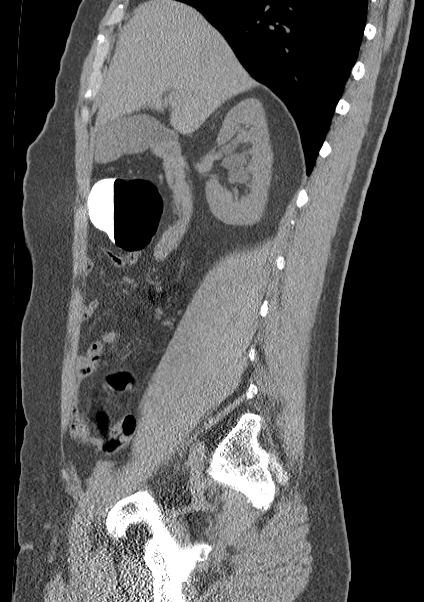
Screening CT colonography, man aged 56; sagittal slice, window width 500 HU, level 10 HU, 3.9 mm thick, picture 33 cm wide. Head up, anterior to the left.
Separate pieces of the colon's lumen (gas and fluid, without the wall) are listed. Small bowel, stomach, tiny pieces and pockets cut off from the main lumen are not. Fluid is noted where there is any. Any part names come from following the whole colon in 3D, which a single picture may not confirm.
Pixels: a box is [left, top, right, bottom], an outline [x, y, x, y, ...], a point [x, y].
The fluid lies against the front wall of the bowel, so the patient is prone (lying on the front).
The plane lies 5 cm right of the midline. The open lumen of the colon shows in 2 places.
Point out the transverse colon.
[88, 178, 161, 250], 4.2 cm wide, fluid fills about 35%, tagged bright, near 710 HU, up to 23 mm deep, fluid at [88, 178, 116, 241].
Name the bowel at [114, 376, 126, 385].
Sigmoid colon, 0.6 cm wide.